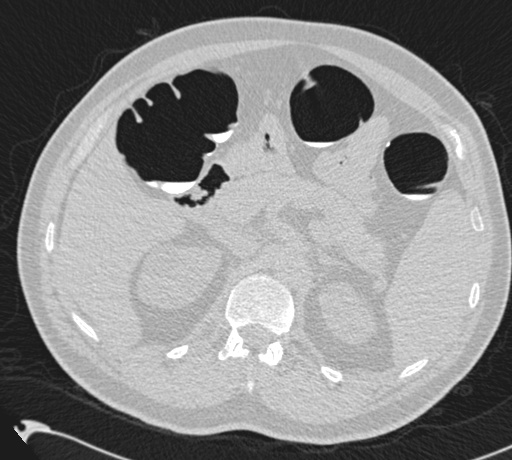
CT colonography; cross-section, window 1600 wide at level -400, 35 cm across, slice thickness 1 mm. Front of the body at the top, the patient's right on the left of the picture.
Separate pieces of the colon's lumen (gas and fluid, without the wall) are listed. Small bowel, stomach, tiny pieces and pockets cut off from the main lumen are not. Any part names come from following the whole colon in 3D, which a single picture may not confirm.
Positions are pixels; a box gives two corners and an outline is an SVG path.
Position: supine (lying on the back), as the fluid layers on the back side.
The slice lies about 13 cm above the top of the iliac crests. The open lumen of the colon shows in 3 places.
1. Right colic (hepatic) flexure, on the patient's right: x1=117 y1=70 x2=237 y2=193; 4.9 cm wide; about 5% fluid, contrast-tagged, about 740 HU, up to 9 mm deep, fluid at x1=212 y1=128 x2=231 y2=141 and x1=146 y1=180 x2=194 y2=193.
2. Transverse colon near the splenic flexure, on the patient's left: x1=290 y1=66 x2=373 y2=146; 3.9 cm wide; under 5% fluid, contrast-tagged, about 580 HU, up to 4 mm deep, fluid at x1=306 y1=141 x2=333 y2=146.
3. Descending colon, on the patient's left: x1=384 y1=133 x2=446 y2=199; 3.5 cm wide; about 5% fluid, tagged bright, near 490 HU, up to 5 mm deep, fluid at x1=404 y1=193 x2=428 y2=199.